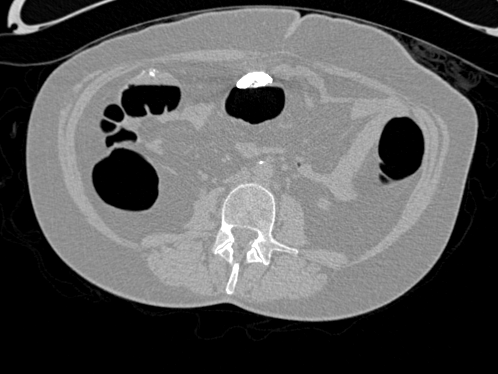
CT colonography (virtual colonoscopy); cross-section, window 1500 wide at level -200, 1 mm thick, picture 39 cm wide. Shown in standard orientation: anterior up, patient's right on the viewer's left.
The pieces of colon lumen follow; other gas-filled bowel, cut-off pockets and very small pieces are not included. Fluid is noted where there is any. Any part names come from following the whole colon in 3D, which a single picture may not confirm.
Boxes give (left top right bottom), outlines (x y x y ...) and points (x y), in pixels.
The fluid lies against the anterior wall of the bowel, so the patient is prone (face down).
Level: about 5 cm above the iliac crests. 6 separate pieces of colon lumen.
| Part | Side | Place | Width | Content |
| --- | --- | --- | --- | --- |
| ascending colon | on the patient's right | (93 148 157 210) | 4.4 cm | gas |
| transverse colon | on the patient's right | (101 120 115 131) | 0.7 cm | gas |
| transverse colon | on the patient's right | (104 105 123 121) | 1.1 cm | gas |
| transverse colon | on the patient's right | (122 69 179 115) | 2.8 cm | about 30% fluid, not tagged, about 40 HU, up to 14 mm deep, fluid at (130 69 177 86) |
| transverse colon | near the midline | (226 72 284 123) | 3.5 cm | about 20% fluid, tagged bright, near 2560 HU, up to 14 mm deep, fluid at (236 72 271 89) |
| descending colon | on the patient's left | (379 117 423 179) | 3.5 cm | gas |